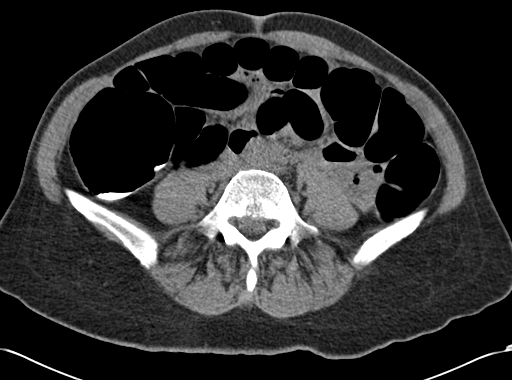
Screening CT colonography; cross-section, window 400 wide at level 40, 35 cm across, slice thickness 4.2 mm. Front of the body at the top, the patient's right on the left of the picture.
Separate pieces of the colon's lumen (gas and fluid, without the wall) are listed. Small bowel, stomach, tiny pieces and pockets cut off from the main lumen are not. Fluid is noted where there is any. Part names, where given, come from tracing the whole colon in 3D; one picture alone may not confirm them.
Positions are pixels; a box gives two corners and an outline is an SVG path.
Position: supine (face up), as the fluid layers on the back side.
The slice lies about 1 cm below the top of the iliac crests. 4 separate pieces of colon lumen.
1. Ascending colon near the cecum, on the patient's right: x1=71 y1=89 x2=173 y2=198; 5.9 cm wide; under 5% fluid, tagged bright, near 520 HU, up to 6 mm deep, fluid at x1=97 y1=190 x2=130 y2=198.
2. Transverse colon, on the patient's left: x1=322 y1=69 x2=379 y2=145; 3.3 cm wide.
3. Transverse colon, on the patient's left: outline M387 89L399 94L403 106L416 115L421 126L418 134L420 137L417 136L412 142L382 160H372L365 151L368 143L380 131L379 117L383 95Z; 2.7 cm wide.
4. Descending colon near the sigmoid colon, on the patient's left: outline M420 144L430 148L436 158L437 174L433 185L424 195L418 196L407 211L396 214L384 212L377 203L382 187L408 197L415 196L398 182L387 178L386 173L395 159Z; 2.8 cm wide.
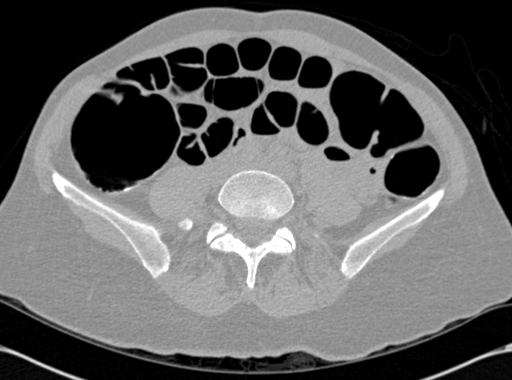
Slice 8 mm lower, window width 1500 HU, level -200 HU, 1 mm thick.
3 separate pieces of colon lumen.
1. Stretch from the ascending colon to the cecum, on the patient's right: x1=71 y1=83 x2=179 y2=190; 5.2 cm wide.
2. Transverse colon, on the patient's left: outline M351 71L367 74L383 85L380 104L390 90L400 93L422 123L420 135L387 148L379 156L371 153L379 142L377 128L364 147L349 144L342 136L330 93L335 79Z; 3.4 cm wide.
3. Junction of the sigmoid and descending colon, on the patient's left: x1=385 y1=146 x2=438 y2=196; 3.0 cm wide.
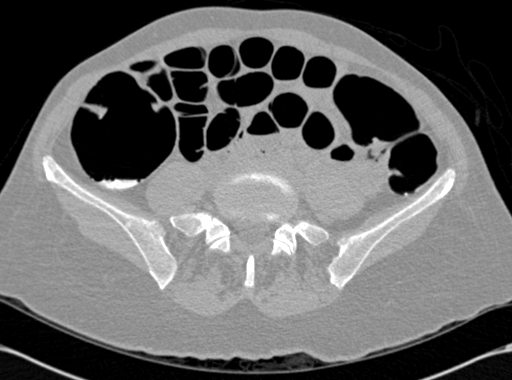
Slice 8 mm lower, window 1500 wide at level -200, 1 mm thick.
Colon lumen: 4 pieces.
1. Stretch from the ascending colon to the cecum, on the patient's right: x1=71 y1=72 x2=175 y2=188; 4.9 cm wide; 5% of it is fluid, tagged bright, near 550 HU, up to 8 mm deep, fluid at x1=97 y1=178 x2=138 y2=188.
2. Cecum, on the patient's right: outline M163 71L171 92L170 98L166 100L162 99L148 84L151 76L160 74Z; 1.2 cm wide.
3. Transverse colon, on the patient's left: x1=334 y1=75 x2=418 y2=144; 3.6 cm wide.
4. Junction of the sigmoid and descending colon, on the patient's left: x1=389 y1=134 x2=436 y2=193; 2.7 cm wide.